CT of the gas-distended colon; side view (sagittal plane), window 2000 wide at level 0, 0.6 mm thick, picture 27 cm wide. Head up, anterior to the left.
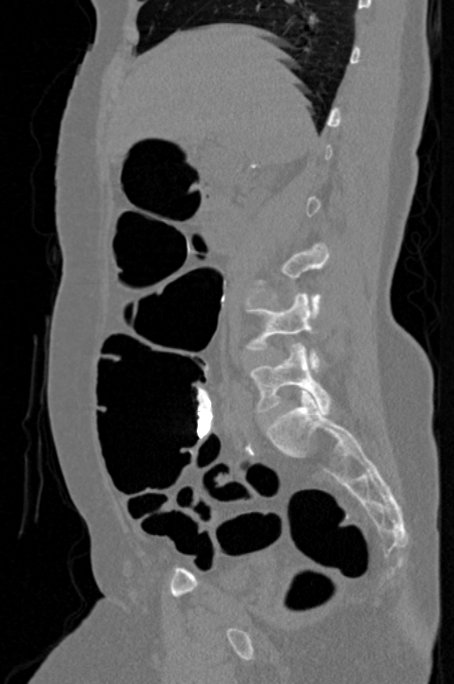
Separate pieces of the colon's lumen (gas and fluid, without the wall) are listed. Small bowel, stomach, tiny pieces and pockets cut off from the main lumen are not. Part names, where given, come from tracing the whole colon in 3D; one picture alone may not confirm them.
Boxes give (left top right bottom), outlines (x y x y ...) and points (x y), in pixels.
Position: supine (lying on the back), as the fluid layers on the posterior side.
The plane lies 4 cm right of the midline. 8 separate pieces of colon lumen.
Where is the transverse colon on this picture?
(113 212 186 286), 3.6 cm wide, no fluid; (121 139 199 220), 3.8 cm wide, gas only; (134 269 222 351), 3.7 cm wide, gas-filled, no fluid.
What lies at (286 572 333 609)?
Rectum, 2.0 cm wide, gas only.
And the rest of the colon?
Cecum, (97 334 212 493), 5.3 cm wide, fluid fills about 5%, tagged (1750 HU), up to 11 mm deep, fluid at (201 366 209 377) and (195 386 212 437).
Sigmoid colon, (217 513 280 555), 2.2 cm wide, no fluid.
Sigmoid colon, (247 464 277 496), 1.4 cm wide, no fluid.
Upper rectum or lowest sigmoid colon, outline (303 490 329 494 343 512 337 526 353 526 360 532 367 553 366 568 361 574 356 577 345 575 341 568 326 566 298 548 291 533 289 505 294 494), 2.9 cm wide, gas only.